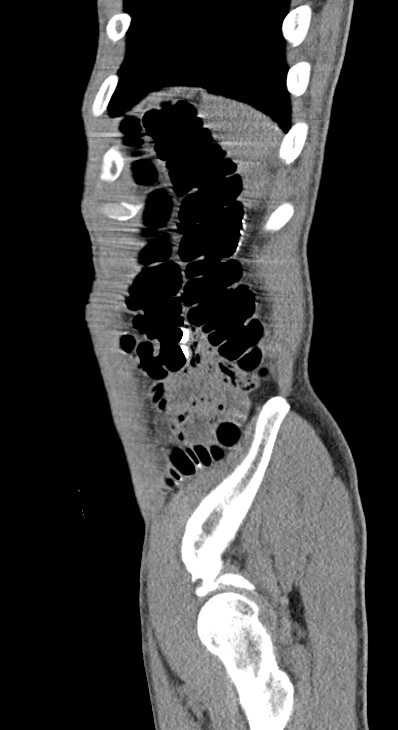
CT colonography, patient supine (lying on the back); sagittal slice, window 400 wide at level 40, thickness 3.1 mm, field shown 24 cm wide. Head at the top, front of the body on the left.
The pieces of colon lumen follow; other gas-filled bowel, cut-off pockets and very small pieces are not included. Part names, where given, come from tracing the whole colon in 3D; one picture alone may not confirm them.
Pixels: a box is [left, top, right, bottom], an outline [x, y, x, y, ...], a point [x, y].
The plane lies 11 cm left of the midline. Colon lumen: 9 pieces.
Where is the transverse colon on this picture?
Outline [168, 263, 176, 266, 179, 284, 176, 290, 164, 293, 164, 301, 179, 305, 176, 316, 182, 322, 173, 325, 172, 329, 186, 329, 187, 339, 173, 344, 178, 348, 184, 345, 187, 356, 175, 369, 161, 361, 158, 368, 164, 373, 154, 376, 142, 363, 138, 348, 140, 344, 149, 344, 149, 356, 153, 360, 161, 354, 162, 342, 157, 337, 149, 337, 148, 331, 142, 331, 136, 325, 137, 315, 144, 317, 146, 310, 132, 297, 138, 291, 136, 283, 144, 272], 1.9 cm wide, about 5% fluid, contrast-tagged, about 1020 HU, up to 6 mm deep, fluid at [178, 329, 187, 342] and [180, 347, 187, 357]; [138, 166, 152, 180], 0.8 cm wide, no fluid; [145, 241, 168, 257], 0.8 cm wide, filled with gas; [148, 197, 168, 221], 1.1 cm wide, gas-filled, no fluid.
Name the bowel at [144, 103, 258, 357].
Descending colon near the splenic flexure, 2.3 cm wide, almost all gas.
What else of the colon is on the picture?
Splenic flexure, [123, 121, 138, 132], 0.7 cm wide, no fluid.
Junction of the sigmoid and descending colon, [173, 452, 193, 473], 0.7 cm wide, gas-filled, no fluid.
Junction of the sigmoid and descending colon, [219, 425, 236, 442], 0.9 cm wide, gas-filled, no fluid.
Descending colon, [240, 352, 258, 368], 0.8 cm wide, no fluid.